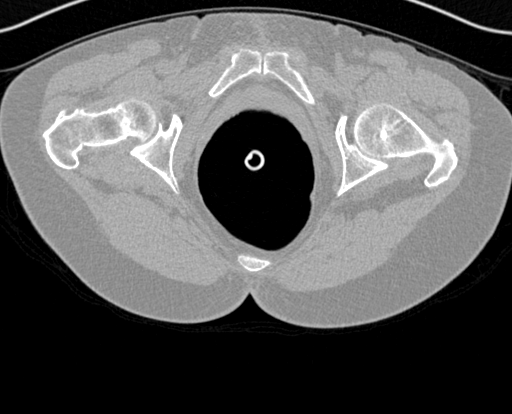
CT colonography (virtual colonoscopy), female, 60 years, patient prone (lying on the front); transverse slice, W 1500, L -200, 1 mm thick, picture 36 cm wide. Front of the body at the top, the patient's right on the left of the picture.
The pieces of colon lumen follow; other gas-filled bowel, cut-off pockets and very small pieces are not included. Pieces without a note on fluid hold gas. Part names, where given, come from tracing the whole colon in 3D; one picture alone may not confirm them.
In pixels: boxes by their left, top, right and bottom edges, outlines as x,y pairs in turn, points as (x, y).
Level: about 14 cm below the top of the iliac crests. The open lumen of the colon shows in one place.
1. Rectum, across the midline: (l=198, t=111, r=313, b=249) (less an island that is not lumen, at outline (252,148,259,149,265,156,265,163,262,168,254,172,247,169,243,163,244,157)); 5.5 cm wide; gas, with bright residue at its wall.